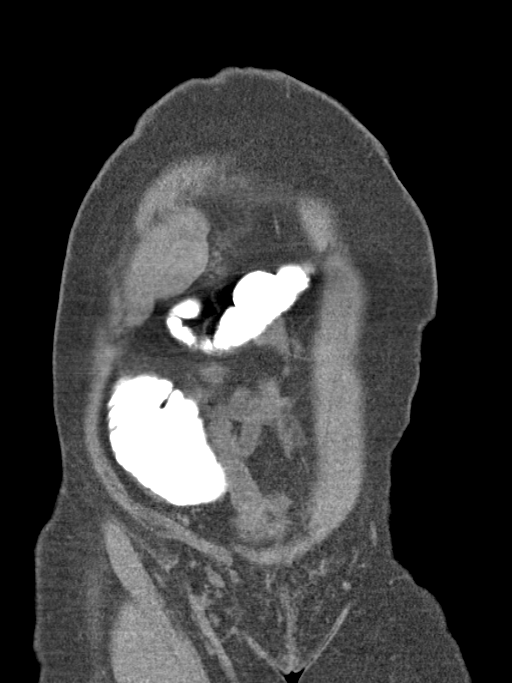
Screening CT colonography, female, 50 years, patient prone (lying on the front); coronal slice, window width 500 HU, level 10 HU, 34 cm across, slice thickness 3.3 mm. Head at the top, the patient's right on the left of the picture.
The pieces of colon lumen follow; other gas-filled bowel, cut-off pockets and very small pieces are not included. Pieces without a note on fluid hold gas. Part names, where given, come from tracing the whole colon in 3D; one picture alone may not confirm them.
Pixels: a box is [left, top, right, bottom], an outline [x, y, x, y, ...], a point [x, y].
The open lumen of the colon shows in 3 places.
1. Cecum near the ascending colon, on the patient's right: [109, 379, 225, 503]; 5.2 cm wide; fluid-filled, almost no gas, tagged (640 HU).
2. Transverse colon, on the patient's right: [175, 303, 196, 317]; 0.8 cm wide; filled with fluid, tagged (1320 HU).
3. Transverse colon, near the midline: outline [287, 268, 301, 271, 304, 282, 287, 305, 252, 335, 219, 344, 217, 334, 221, 330, 223, 316, 235, 307, 234, 291, 238, 284, 251, 273, 275, 276]; 3.2 cm wide; filled with fluid, tagged bright, near 1420 HU.